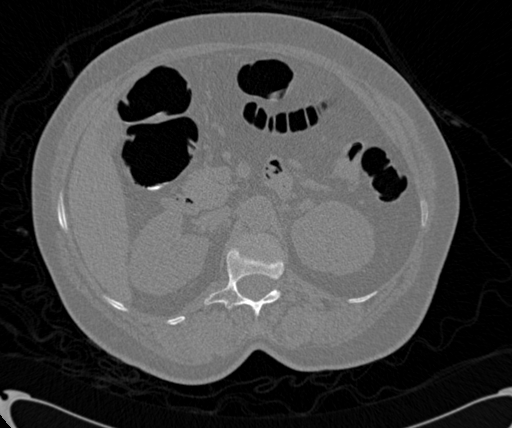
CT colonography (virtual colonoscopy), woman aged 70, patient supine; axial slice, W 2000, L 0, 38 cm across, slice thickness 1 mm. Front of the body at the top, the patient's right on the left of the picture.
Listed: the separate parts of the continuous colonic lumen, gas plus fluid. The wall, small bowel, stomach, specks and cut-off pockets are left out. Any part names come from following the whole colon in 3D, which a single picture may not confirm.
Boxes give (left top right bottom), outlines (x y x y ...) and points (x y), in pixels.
Level: about 9 cm above the iliac crests. 8 separate pieces of colon lumen.
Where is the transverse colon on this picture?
Near the midline, (238 60 292 97), 2.4 cm wide, gas only; near the midline, outline (248 103 255 103 255 117 257 116 259 109 263 110 266 117 262 128 255 125 253 122 248 121 244 116 244 110), 0.9 cm wide, gas-filled, no fluid; near the midline, (276 113 285 132), 0.7 cm wide, no fluid; on the patient's left, (289 109 306 131), 1.2 cm wide, gas-filled, no fluid; on the patient's left, (306 107 317 124), 0.6 cm wide, gas-filled, no fluid.
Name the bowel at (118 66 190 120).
Right colic (hepatic) flexure, 3.2 cm wide, gas-filled, no fluid.
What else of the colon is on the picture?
Ascending colon near the right colic (hepatic) flexure, on the patient's right, (122 117 197 190), 4.2 cm wide, under 5% fluid, tagged (430 HU), up to 7 mm deep, fluid at (145 182 165 190).
Descending colon, on the patient's left, outline (371 148 377 148 384 152 385 158 388 160 383 166 384 170 392 167 399 179 404 177 406 180 404 189 395 198 390 200 381 199 380 197 383 195 373 185 375 175 369 175 362 166 363 155), 1.8 cm wide, no fluid.
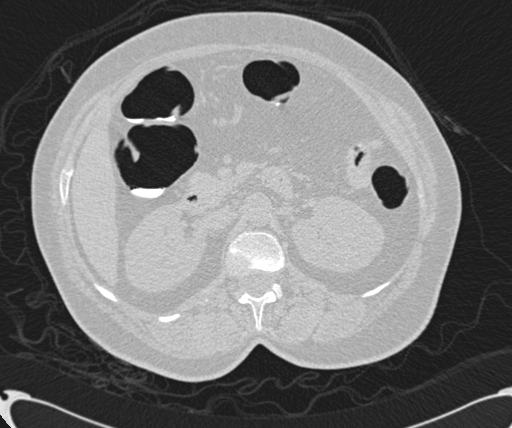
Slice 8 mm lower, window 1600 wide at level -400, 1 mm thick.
4 separate pieces of colon lumen.
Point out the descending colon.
On the patient's left, (372 166 406 207), 2.2 cm wide, gas-filled, no fluid.
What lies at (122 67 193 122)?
Transverse colon running into the right colic (hepatic) flexure, 3.1 cm wide, fluid fills about 5%, tagged bright, near 710 HU, up to 4 mm deep, fluid at (162 116 172 121) and (128 118 143 122).
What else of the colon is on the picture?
Ascending colon near the right colic (hepatic) flexure, on the patient's right, (115 125 197 196), 3.9 cm wide, 5% of it is fluid, tagged bright, near 880 HU, up to 7 mm deep, fluid at (132 187 163 196).
Transverse colon, near the midline, (243 61 298 99), 2.6 cm wide, no fluid.
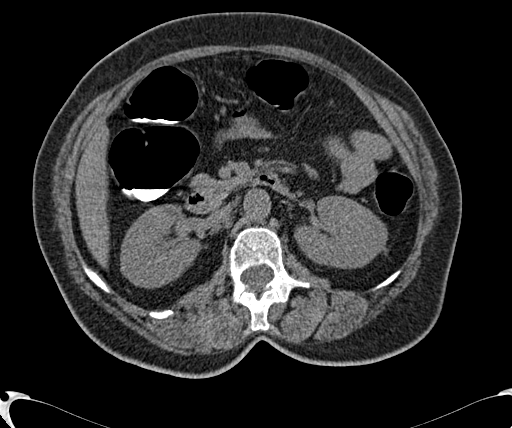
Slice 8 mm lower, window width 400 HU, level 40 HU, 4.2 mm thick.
The open lumen of the colon shows in 4 places.
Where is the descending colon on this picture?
On the patient's left, (377 174 411 213), 2.2 cm wide, gas only.
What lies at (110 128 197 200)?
Ascending colon near the right colic (hepatic) flexure, 3.6 cm wide, about 10% fluid, contrast-tagged, about 890 HU, up to 11 mm deep, fluid at (123 186 166 200).
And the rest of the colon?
Transverse colon near the right colic (hepatic) flexure, on the patient's right, (126 68 196 123), 3.9 cm wide, 5% of it is fluid, tagged bright, near 570 HU, up to 6 mm deep, fluid at (133 116 173 123).
Transverse colon, near the midline, (256 61 306 102), 2.9 cm wide, gas-filled, no fluid.